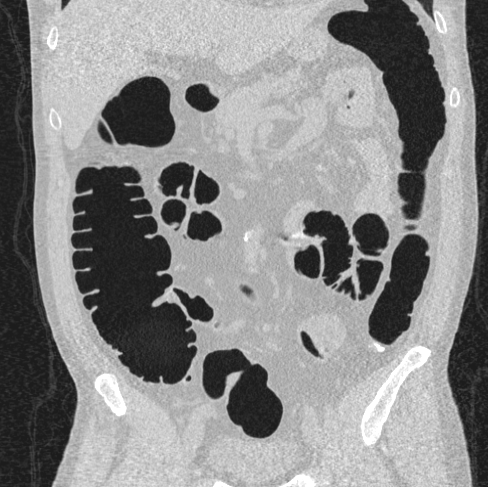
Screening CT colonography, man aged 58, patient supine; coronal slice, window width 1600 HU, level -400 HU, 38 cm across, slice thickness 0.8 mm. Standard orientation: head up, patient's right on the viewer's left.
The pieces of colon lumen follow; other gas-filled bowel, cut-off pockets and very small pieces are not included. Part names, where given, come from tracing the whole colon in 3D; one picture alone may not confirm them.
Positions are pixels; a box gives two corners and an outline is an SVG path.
6 separate pieces of colon lumen.
| Part | Side | Place | Width | Content |
| --- | --- | --- | --- | --- |
| stretch from the ascending colon to the cecum | on the patient's right | outline M104 167L136 171L139 180L123 184L141 187L143 195L129 200H146L151 211L132 216L152 217L156 230L143 236L159 235L169 249L168 267L155 274H168L171 282L150 306H178L191 323L185 332L195 335L186 347L196 349L173 383L161 374L158 382L143 380L122 362L123 352L93 321L98 306L87 308L83 301L100 290L82 293L76 280L78 271L91 267L75 268L74 253L93 250L73 246L74 233L92 230L74 229V217L86 213L75 212V198L93 192L91 187L77 192L76 182L83 169Z | 5.2 cm | no fluid |
| transverse colon | on the patient's right | x1=99 y1=125 x2=110 y2=141 | 0.6 cm | gas only |
| transverse colon near the right colic (hepatic) flexure | on the patient's right | x1=102 y1=77 x2=174 y2=146 | 4.5 cm | gas-filled, no fluid |
| sigmoid colon near the rectum | near the midline | outline M234 349L241 352L250 365L258 364L265 370V386L281 404L279 422L267 436L247 434L229 414L230 392L241 378L243 369L225 375L219 396H210L203 384L207 355Z | 3.6 cm | filled with gas |
| descending colon running into the left colic (splenic) flexure | on the patient's left | outline M365 0H401L417 17L415 25L420 26L427 39L426 50L443 90V132L420 172L422 196L413 218L407 217L403 209L409 202L400 193L398 182L400 174L414 172L404 167L405 142L399 135L397 109L383 80L385 72L364 51L335 38L328 29L330 19L338 13L367 12Z | 4.6 cm | gas-filled, no fluid |
| descending colon near the sigmoid colon | on the patient's left | outline M411 234L425 241L427 248L424 255L428 257V266L411 311L406 313L409 316L408 326L390 343H384L370 334L369 319L385 284L391 280L394 252L405 236Z | 2.8 cm | filled with gas |